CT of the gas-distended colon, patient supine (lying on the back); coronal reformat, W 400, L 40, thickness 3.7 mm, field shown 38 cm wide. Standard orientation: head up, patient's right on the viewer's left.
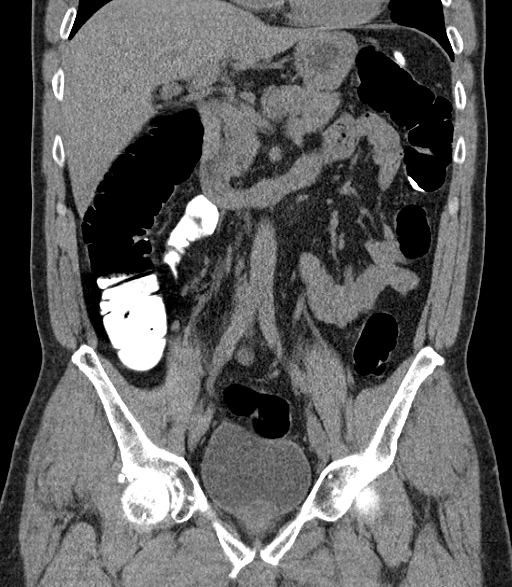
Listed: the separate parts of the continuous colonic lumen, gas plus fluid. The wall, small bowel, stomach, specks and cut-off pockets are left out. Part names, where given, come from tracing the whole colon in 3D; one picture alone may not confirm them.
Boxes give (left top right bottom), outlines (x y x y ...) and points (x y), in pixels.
Colon lumen: 7 pieces.
| Part | Side | Place | Width | Content |
| --- | --- | --- | --- | --- |
| ascending colon near the cecum | on the patient's right | outline (183 113 201 126 198 158 184 179 171 184 151 224 140 225 144 232 132 234 128 244 131 249 148 242 150 250 141 257 156 278 154 293 165 318 159 357 136 368 120 357 106 328 101 302 108 282 98 280 113 267 92 262 94 242 85 240 83 223 93 225 86 215 97 210 97 196 106 193 99 187 107 174 115 176 111 170 119 159 135 157 131 146 154 138 151 130) | 4.4 cm | about 35% fluid, tagged bright, near 830 HU, fluid at (101 261 165 368) |
| sigmoid colon | near the midline | (229 390 258 412) | 1.6 cm | gas-filled, no fluid |
| rectosigmoid region | near the midline | (258 396 287 435) | 1.7 cm | gas-filled, no fluid |
| junction of the sigmoid and descending colon | on the patient's left | outline (380 315 389 316 394 321 396 330 394 345 386 351 385 359 378 357 372 368 366 371 356 360 355 351 369 321 373 317) | 2.3 cm | filled with gas |
| descending colon running into the splenic flexure | on the patient's left | outline (376 53 425 88 432 95 432 107 438 97 449 103 450 115 441 120 451 126 451 138 444 143 450 150 449 157 428 145 410 141 410 132 421 126 422 121 408 127 407 123 394 120 389 111 362 99 360 66) | 3.4 cm | gas-filled, no fluid |
| descending colon | on the patient's left | (397 207 428 254) | 1.6 cm | no fluid |
| descending colon | on the patient's left | outline (408 148 412 149 420 155 438 160 439 162 444 165 443 168 444 173 442 177 442 182 434 189 432 190 424 189 410 175 408 171 409 162 405 161 405 157 411 158 415 152 413 150 408 150) | 2.2 cm | gas-filled; some tagged residue lies along the wall |